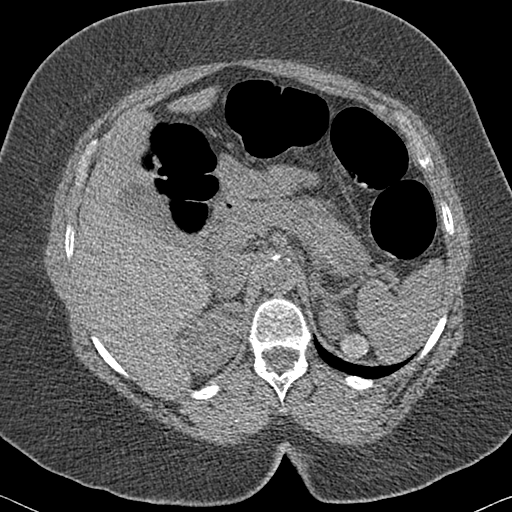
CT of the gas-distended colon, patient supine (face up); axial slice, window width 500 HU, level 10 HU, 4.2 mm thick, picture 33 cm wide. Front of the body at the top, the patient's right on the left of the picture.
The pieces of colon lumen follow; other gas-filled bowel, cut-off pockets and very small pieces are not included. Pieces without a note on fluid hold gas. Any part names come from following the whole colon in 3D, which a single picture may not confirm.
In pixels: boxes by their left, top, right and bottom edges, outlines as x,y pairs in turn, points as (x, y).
The slice lies about 12 cm above the iliac crests. 5 separate pieces of colon lumen.
1. Colon, on the patient's right: (l=154, t=125, r=217, b=199); 3.0 cm wide.
2. Colon, on the patient's right: (l=172, t=202, r=204, b=229); 1.6 cm wide.
3. Colon, across the midline: (l=226, t=81, r=327, b=156); 3.6 cm wide.
4. Colon, on the patient's left: (l=331, t=108, r=406, b=187); 3.5 cm wide.
5. Colon, on the patient's left: (l=371, t=181, r=434, b=257); 4.0 cm wide.